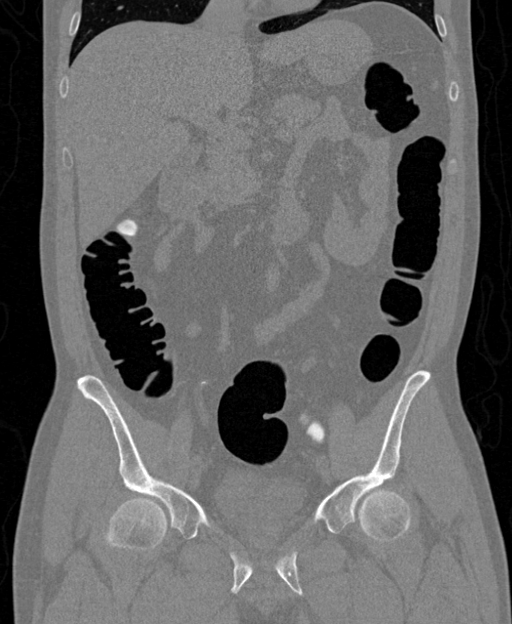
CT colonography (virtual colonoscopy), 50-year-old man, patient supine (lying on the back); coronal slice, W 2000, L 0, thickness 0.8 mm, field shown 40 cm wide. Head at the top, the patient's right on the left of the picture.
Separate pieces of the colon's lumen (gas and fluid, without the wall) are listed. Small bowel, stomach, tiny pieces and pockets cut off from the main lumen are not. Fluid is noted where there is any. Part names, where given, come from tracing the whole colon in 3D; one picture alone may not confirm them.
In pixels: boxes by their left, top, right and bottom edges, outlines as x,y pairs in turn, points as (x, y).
8 separate pieces of colon lumen.
1. Ascending colon, on the patient's right: outline (112,232,130,247,128,258,121,257,116,262,128,264,117,274,130,273,132,281,123,281,119,286,133,286,145,296,143,304,129,307,127,312,148,308,151,316,139,324,151,321,150,327,158,323,164,331,162,337,150,342,164,342,155,355,162,353,162,359,171,366,170,386,159,396,146,392,159,373,157,369,146,376,139,389,124,382,115,367,124,359,112,359,106,339,99,334,91,315,82,257,98,255,87,250,97,240,115,246,105,238); 3.1 cm wide; gas-filled; some tagged residue lies along the wall.
2. Sigmoid colon, near the midline: (l=218, t=362, r=287, b=463); 3.9 cm wide.
3. Sigmoid colon, on the patient's left: (l=307, t=422, r=323, b=440); 1.0 cm wide; fluid-filled, almost no gas, contrast-tagged, about 760 HU.
4. Sigmoid-descending junction, on the patient's left: (l=361, t=335, r=399, b=381); 2.7 cm wide.
5. Descending colon running into the left colic (splenic) flexure, on the patient's left: (l=365, t=63, r=418, b=131); 3.0 cm wide.
6. Descending colon, on the patient's left: (l=381, t=279, r=421, b=325); 2.8 cm wide.
7. Descending colon, on the patient's left: (l=393, t=136, r=444, b=272); 3.3 cm wide.
8. Descending colon, on the patient's left: (l=396, t=272, r=422, b=278); 0.4 cm wide.